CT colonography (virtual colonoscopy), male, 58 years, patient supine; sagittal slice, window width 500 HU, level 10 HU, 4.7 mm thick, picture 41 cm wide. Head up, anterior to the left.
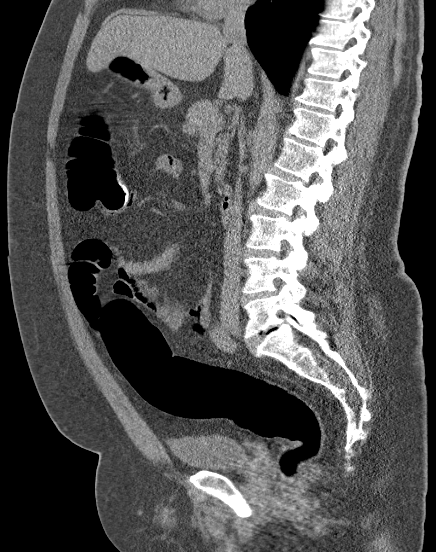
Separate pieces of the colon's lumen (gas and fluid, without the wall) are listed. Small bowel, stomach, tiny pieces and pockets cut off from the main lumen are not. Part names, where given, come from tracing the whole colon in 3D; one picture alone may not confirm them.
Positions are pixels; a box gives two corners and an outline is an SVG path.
The plane lies 2 cm right of the midline. The open lumen of the colon shows in 3 places.
1. Transverse colon: x1=68 y1=137 x2=127 y2=209; 3.3 cm wide; a little fluid, contrast-tagged, about 390 HU, fluid at x1=118 y1=183 x2=127 y2=200.
2. Transverse colon: outline M95 123L100 124L102 126H96L95 128L103 131L105 136H91L83 133L85 128H93L94 127L90 124L95 125Z; 0.8 cm wide; gas-filled, no fluid.
3. Stretch from the rectum to the sigmoid colon: outline M116 301L131 305L157 329L171 358L244 375L300 401L314 417L319 431L317 448L293 461L288 470L283 462L306 444L300 438L264 435L224 414H175L149 402L118 367L103 337L104 311Z; 5.1 cm wide; gas-filled, no fluid.